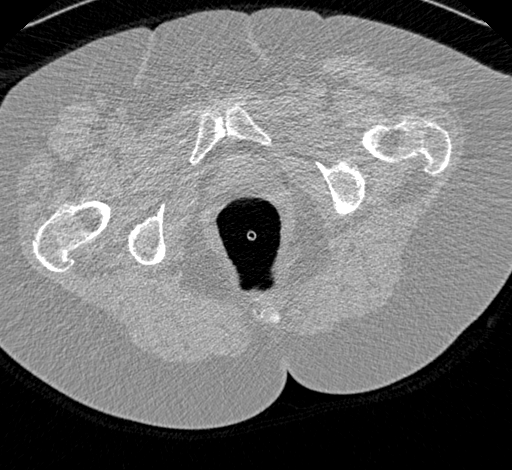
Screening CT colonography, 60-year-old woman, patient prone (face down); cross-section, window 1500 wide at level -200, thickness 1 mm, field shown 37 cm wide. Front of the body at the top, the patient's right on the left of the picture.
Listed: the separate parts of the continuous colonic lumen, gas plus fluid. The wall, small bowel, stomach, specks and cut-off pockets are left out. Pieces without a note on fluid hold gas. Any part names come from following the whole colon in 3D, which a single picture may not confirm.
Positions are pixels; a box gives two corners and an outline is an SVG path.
The slice lies about 16 cm below the iliac crests. Colon lumen: one piece.
Rectum, near the midline, at x1=217 y1=199 x2=279 y2=289: 4.0 cm wide.